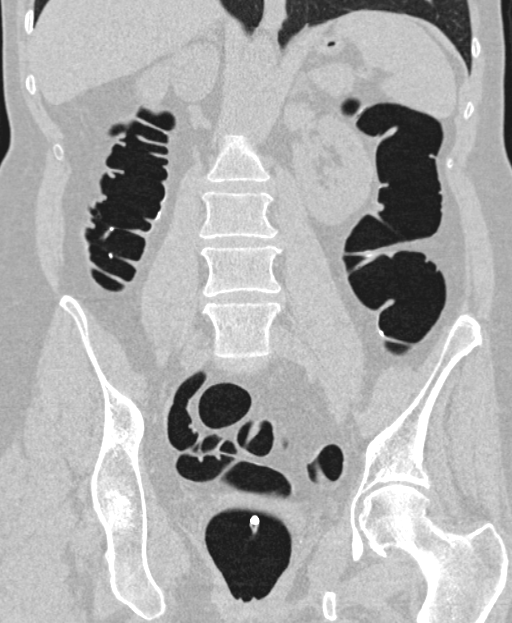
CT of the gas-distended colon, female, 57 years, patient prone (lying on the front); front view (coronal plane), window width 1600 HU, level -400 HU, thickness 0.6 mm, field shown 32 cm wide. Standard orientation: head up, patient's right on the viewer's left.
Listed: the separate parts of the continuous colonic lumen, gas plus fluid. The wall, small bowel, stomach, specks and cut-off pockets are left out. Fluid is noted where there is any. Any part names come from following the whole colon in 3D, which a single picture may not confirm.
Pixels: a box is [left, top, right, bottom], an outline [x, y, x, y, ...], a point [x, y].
The open lumen of the colon shows in 14 places.
Ascending colon near the cecum, on the patient's right, at outline [134, 122, 166, 136, 164, 142, 135, 134, 141, 142, 166, 148, 166, 153, 148, 153, 167, 161, 161, 165, 166, 177, 160, 180, 163, 196, 158, 202, 159, 209, 153, 218, 143, 217, 150, 227, 146, 231, 123, 229, 144, 241, 137, 260, 114, 256, 133, 267, 133, 275, 127, 280, 91, 259, 91, 243, 86, 235, 88, 229, 96, 227, 91, 210, 108, 197, 102, 190, 104, 175, 114, 179, 114, 173, 125, 173, 107, 164, 113, 147, 127, 144, 121, 140, 127, 136, 126, 130, 112, 133, 112, 129, 118, 125, 128, 129]: 3.0 cm wide, gas-filled; some tagged residue lies along the wall. Upper cecum or lowest ascending colon, on the patient's right, at [93, 270, 121, 289]: 0.6 cm wide. Right colic (hepatic) flexure, on the patient's right, at outline [142, 110, 145, 110, 148, 113, 156, 116, 167, 113, 172, 116, 173, 124, 169, 129, 156, 126, 155, 124, 139, 117, 138, 114]: 1.0 cm wide. Sigmoid colon, near the midline, at [199, 384, 250, 428]: 2.5 cm wide. Rectum, near the midline, at [206, 510, 290, 600]: 4.6 cm wide, gas, with bright residue at its wall. Sigmoid colon, near the midline, at [226, 462, 289, 494]: 1.7 cm wide. Sigmoid colon, near the midline, at [238, 423, 249, 445]: 0.5 cm wide. Sigmoid colon, near the midline, at outline [264, 422, 268, 422, 271, 427, 271, 445, 267, 453, 255, 454, 250, 452, 247, 448, 250, 441, 259, 433]: 1.2 cm wide. Sigmoid colon, on the patient's left, at [318, 445, 342, 480]: 1.5 cm wide. Descending colon near the splenic flexure, on the patient's left, at [343, 101, 357, 113]: 0.8 cm wide. Descending colon, on the patient's left, at [344, 256, 362, 269]: 0.7 cm wide. Descending colon, on the patient's left, at outline [379, 104, 404, 106, 439, 124, 440, 144, 435, 155, 427, 155, 434, 160, 439, 183, 439, 223, 429, 236, 346, 251, 347, 239, 365, 216, 384, 223, 379, 212, 385, 205, 379, 201, 379, 192, 389, 183, 380, 181, 376, 155, 378, 147, 394, 135, 398, 125, 370, 135, 357, 124, 367, 109]: 3.5 cm wide. Descending colon near the sigmoid colon, on the patient's left, at [349, 251, 444, 342]: 3.2 cm wide. Sigmoid-descending junction, on the patient's left, at [387, 343, 406, 351]: 0.5 cm wide.